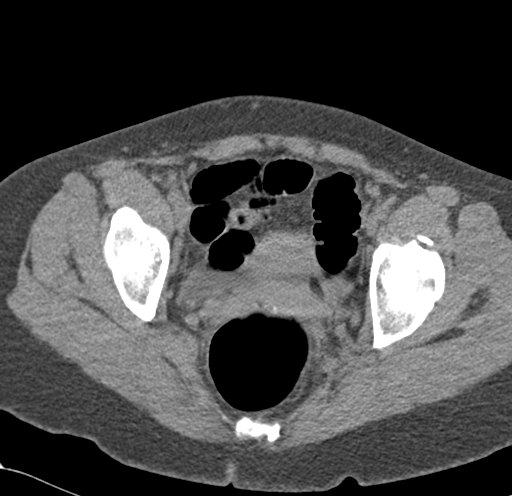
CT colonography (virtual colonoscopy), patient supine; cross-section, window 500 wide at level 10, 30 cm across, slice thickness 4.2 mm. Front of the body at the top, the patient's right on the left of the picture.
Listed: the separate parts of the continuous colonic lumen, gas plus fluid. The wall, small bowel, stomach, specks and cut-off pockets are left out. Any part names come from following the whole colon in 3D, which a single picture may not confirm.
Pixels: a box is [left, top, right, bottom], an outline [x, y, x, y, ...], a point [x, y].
Height: about 11 cm below the iliac crests. The open lumen of the colon shows in 2 places.
1. Rectum, near the midline: [211, 319, 304, 408]; 4.9 cm wide; gas only.
2. Sigmoid colon, on the patient's left: [314, 174, 359, 271]; 2.3 cm wide; gas only.